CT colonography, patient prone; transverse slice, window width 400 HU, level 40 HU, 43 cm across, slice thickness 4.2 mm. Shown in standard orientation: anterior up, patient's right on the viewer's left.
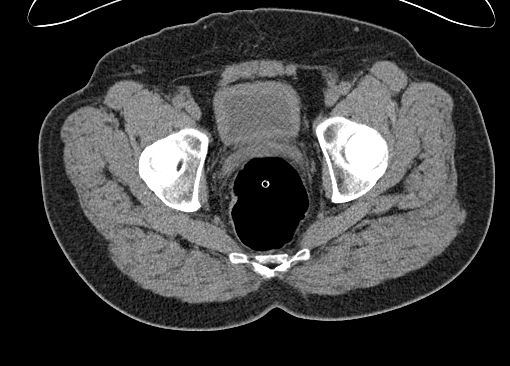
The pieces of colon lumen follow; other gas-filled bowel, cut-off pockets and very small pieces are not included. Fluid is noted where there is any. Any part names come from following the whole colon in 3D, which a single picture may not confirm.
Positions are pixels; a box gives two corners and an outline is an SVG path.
Height: about 12 cm below the top of the iliac crests. One piece of colon lumen.
1. Rectum, near the midline: x1=233 y1=160 x2=307 y2=249; 5.5 cm wide.